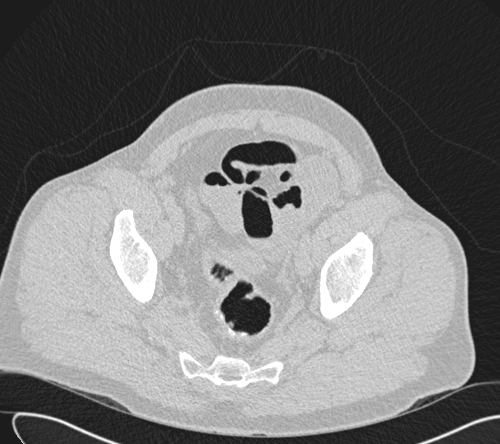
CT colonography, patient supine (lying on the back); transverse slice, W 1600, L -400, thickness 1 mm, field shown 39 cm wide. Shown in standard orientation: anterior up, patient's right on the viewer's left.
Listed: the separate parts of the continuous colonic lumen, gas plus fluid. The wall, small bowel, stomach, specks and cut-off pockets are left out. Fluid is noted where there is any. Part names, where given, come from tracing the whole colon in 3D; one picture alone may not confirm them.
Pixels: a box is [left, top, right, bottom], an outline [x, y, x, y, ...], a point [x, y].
The slice lies about 11 cm below the iliac crests. Colon lumen: one piece.
1. Rectosigmoid region, near the midline: outline [238, 283, 251, 286, 251, 289, 241, 297, 243, 300, 252, 300, 258, 297, 269, 305, 268, 321, 258, 331, 249, 333, 242, 329, 234, 329, 234, 321, 231, 319, 227, 321, 226, 314, 221, 309, 222, 303]; 2.5 cm wide; gas, with bright residue at its wall.